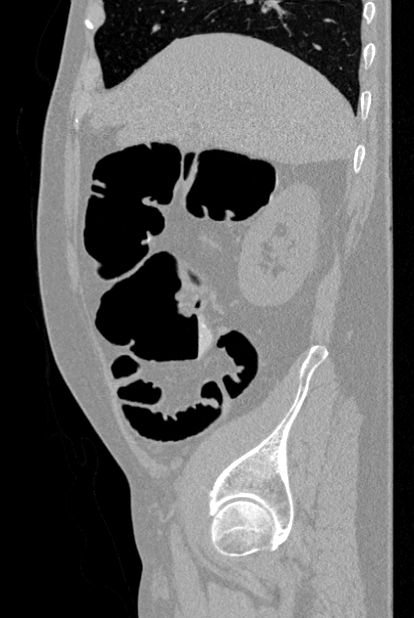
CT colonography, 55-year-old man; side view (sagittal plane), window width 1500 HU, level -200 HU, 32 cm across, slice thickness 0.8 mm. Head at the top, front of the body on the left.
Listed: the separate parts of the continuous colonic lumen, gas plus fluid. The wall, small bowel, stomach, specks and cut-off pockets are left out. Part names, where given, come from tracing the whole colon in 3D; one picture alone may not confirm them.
In pixels: boxes by their left, top, right and bottom edges, outlines as x,y pairs in turn, points as (x, y).
Position: supine (lying on the back), as the fluid layers on the back side.
The plane lies 8 cm right of the midline. The open lumen of the colon shows in 4 places.
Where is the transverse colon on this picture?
(l=84, t=142, r=180, b=278), 4.7 cm wide, gas only; (l=184, t=152, r=193, b=178), 0.6 cm wide, no fluid.
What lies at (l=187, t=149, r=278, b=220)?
Hepatic flexure, 4.5 cm wide, a trace of fluid.
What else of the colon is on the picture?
Cecum near the ascending colon, outline (161,252,175,260,180,281,173,295,176,312,186,318,201,315,212,335,199,357,143,358,130,349,134,339,122,345,113,343,96,325,103,295), 5.1 cm wide, 5% of it is fluid, contrast-tagged, about 210 HU, up to 13 mm deep, fluid at (l=196, t=315, r=212, b=357).